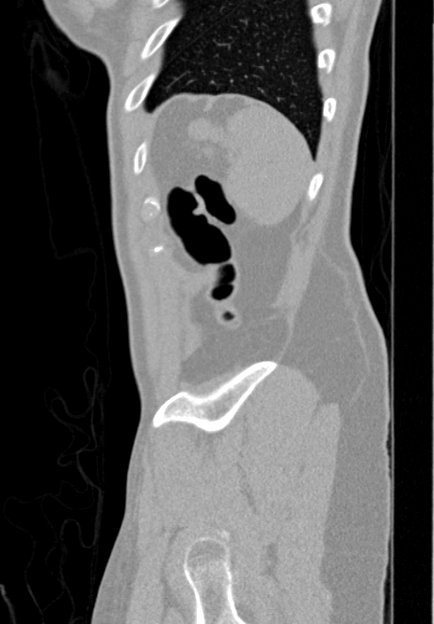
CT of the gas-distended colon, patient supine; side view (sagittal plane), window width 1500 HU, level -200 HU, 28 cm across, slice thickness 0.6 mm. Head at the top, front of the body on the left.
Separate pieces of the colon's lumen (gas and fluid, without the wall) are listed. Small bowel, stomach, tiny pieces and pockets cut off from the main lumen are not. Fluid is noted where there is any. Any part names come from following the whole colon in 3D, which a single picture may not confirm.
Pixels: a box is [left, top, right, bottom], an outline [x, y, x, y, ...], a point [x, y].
The plane lies 10 cm left of the midline. The open lumen of the colon shows in 3 places.
Colon at outline [175, 188, 190, 193, 196, 203, 191, 213, 204, 215, 206, 222, 223, 235, 229, 248, 227, 259, 202, 263, 187, 251, 182, 238, 173, 227, 168, 211, 169, 196]: 2.3 cm wide. Colon at outline [200, 176, 204, 176, 210, 181, 219, 184, 225, 201, 233, 210, 234, 219, 232, 222, 224, 222, 208, 211, 205, 199, 197, 191, 196, 187, 196, 179]: 1.3 cm wide. Colon at outline [226, 265, 231, 265, 232, 267, 233, 277, 227, 283, 231, 285, 231, 290, 225, 297, 215, 298, 213, 295, 213, 291, 221, 284, 220, 280, 224, 276, 223, 268]: 0.8 cm wide.